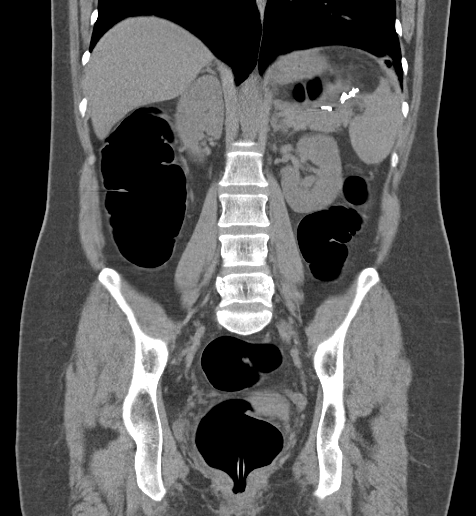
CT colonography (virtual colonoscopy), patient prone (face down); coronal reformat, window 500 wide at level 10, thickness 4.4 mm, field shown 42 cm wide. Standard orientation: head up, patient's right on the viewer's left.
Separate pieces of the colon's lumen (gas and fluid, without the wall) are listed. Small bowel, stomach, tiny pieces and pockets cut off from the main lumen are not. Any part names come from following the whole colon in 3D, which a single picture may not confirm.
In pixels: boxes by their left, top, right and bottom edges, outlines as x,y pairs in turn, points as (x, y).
The open lumen of the colon shows in 5 places.
1. Hepatic flexure running into the ascending colon, on the patient's right: (l=103, t=116, r=184, b=266); 5.4 cm wide; filled with gas.
2. Rectum, near the midline: outline (229,401,244,403,241,412,245,416,269,424,281,438,280,448,269,462,254,467,245,476,245,457,241,449,238,451,235,477,239,486,243,483,243,490,236,491,234,477,210,464,197,442,202,421); 4.2 cm wide; gas only.
3. Sigmoid colon, across the midline: outline (221,338,236,339,250,346,271,347,277,351,278,363,265,369,257,365,248,353,242,354,239,358,240,363,253,373,253,380,240,389,218,388,208,378,202,365,202,357,210,343); 3.3 cm wide; no fluid.
4. Descending colon, on the patient's left: (l=298, t=207, r=358, b=277); 2.8 cm wide; gas-filled, no fluid.
5. Descending colon, on the patient's left: (l=346, t=177, r=364, b=202); 1.6 cm wide; no fluid.